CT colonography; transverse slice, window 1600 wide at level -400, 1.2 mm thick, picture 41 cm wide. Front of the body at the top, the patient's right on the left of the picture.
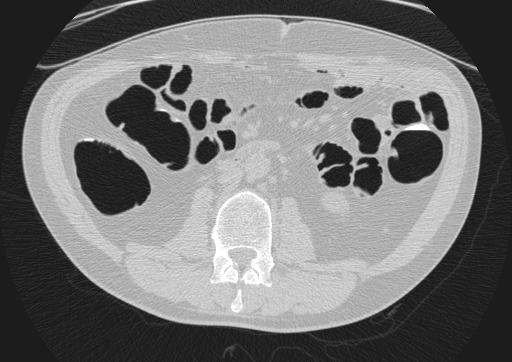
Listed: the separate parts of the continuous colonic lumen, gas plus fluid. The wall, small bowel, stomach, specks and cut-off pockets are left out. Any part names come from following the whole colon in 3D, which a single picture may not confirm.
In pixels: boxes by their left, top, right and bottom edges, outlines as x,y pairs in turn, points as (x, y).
Patient prone (lying on the front): fluid settles along the anterior wall.
The slice lies about 6 cm above the iliac crests. 3 separate pieces of colon lumen.
1. Ascending colon, on the patient's right: (l=75, t=141, r=149, b=214); 4.5 cm wide; no fluid.
2. Transverse colon, on the patient's right: outline (135,85,153,94,154,111,167,113,173,123,180,123,185,128,189,142,186,163,182,167,168,167,174,163,161,162,154,157,145,145,123,130,124,121,116,125,109,119,107,106); 3.2 cm wide; no fluid.
3. Descending colon, on the patient's left: (l=388, t=124, r=441, b=182); 3.5 cm wide; 5% of it is fluid, tagged (1030 HU), up to 6 mm deep, fluid at (l=407, t=124, r=428, b=130).
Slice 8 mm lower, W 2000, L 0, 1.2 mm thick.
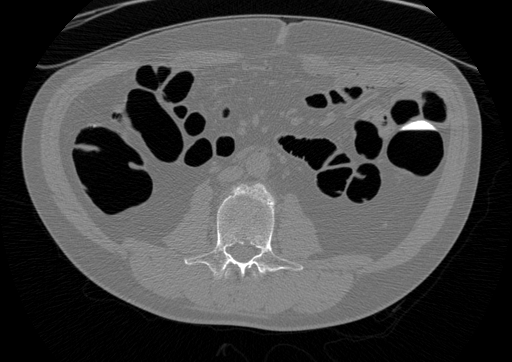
The open lumen of the colon shows in 3 places.
1. Ascending colon near the cecum, on the patient's right: (l=73, t=128, r=151, b=213); 4.0 cm wide; no fluid.
2. Transverse colon, on the patient's right: outline (135,89,151,93,178,129,182,147,174,160,165,161,158,158,147,145,142,133,133,126,127,111,127,102,129,93); 2.8 cm wide; gas only.
3. Descending colon, on the patient's left: (l=387, t=120, r=442, b=175); 3.9 cm wide; about 15% fluid, tagged bright, near 1230 HU, up to 10 mm deep, fluid at (l=402, t=120, r=435, b=131).
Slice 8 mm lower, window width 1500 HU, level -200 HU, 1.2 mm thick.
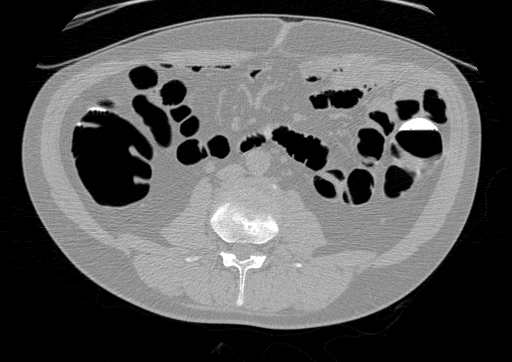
The open lumen of the colon shows in 4 places.
1. Ascending colon near the cecum, on the patient's right: (l=72, t=111, r=151, b=205); 4.4 cm wide; gas, with bright residue at its wall.
2. Transverse colon, on the patient's right: outline (139,95,144,96,149,103,160,109,165,114,169,126,170,136,167,145,162,145,156,140,151,126,146,124,144,118,136,111,133,105,133,100); 1.6 cm wide; gas only.
3. Descending colon, on the patient's left: (l=385, t=166, r=412, b=196); 1.8 cm wide; gas-filled, no fluid.
4. Descending colon, on the patient's left: (l=396, t=118, r=441, b=157); 2.9 cm wide; 25% of it is fluid, tagged (1110 HU), up to 11 mm deep, fluid at (l=400, t=118, r=435, b=131).